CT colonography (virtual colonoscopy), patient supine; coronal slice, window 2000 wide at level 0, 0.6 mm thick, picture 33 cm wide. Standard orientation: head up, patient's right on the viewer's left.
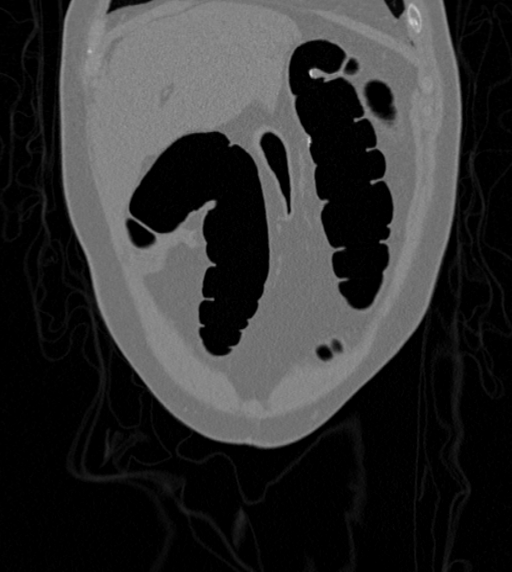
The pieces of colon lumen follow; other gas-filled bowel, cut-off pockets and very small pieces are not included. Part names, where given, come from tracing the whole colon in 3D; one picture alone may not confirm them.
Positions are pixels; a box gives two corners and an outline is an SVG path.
4 separate pieces of colon lumen.
Loop of colon, on the patient's right, at outline M129 219L139 224L146 231L152 234V241L145 244L144 246H138L133 241L127 225Z: 1.1 cm wide, filled with gas. Loop of colon, on the patient's right, at outline M211 132L223 134L228 147L237 145L255 165L268 248L267 273L255 311L246 319L245 326L238 329L237 342L228 345L224 354L207 349L200 334L205 324L199 316L200 304L215 300L203 294L206 271L217 265L207 254L203 227L217 201L206 200L166 232L154 230L130 211L134 192L165 150L189 134Z: 4.4 cm wide, gas only. Loop of colon, on the patient's left, at outline M311 41L335 44L343 52L333 72L314 66L307 73L323 83L341 78L352 86L362 110L352 121L367 120L375 136L374 146L364 149L378 150L384 160L381 177L368 181H383L391 198L389 232L378 240L387 262L364 307H354L340 291L349 279L335 273L333 255L346 247L332 246L325 231L322 211L329 200L317 193L312 137L290 84L292 55Z: 4.0 cm wide, gas-filled, no fluid. Loop of colon, on the patient's left, at x1=366 y1=81 x2=392 y2=117: 1.4 cm wide, gas-filled, no fluid.